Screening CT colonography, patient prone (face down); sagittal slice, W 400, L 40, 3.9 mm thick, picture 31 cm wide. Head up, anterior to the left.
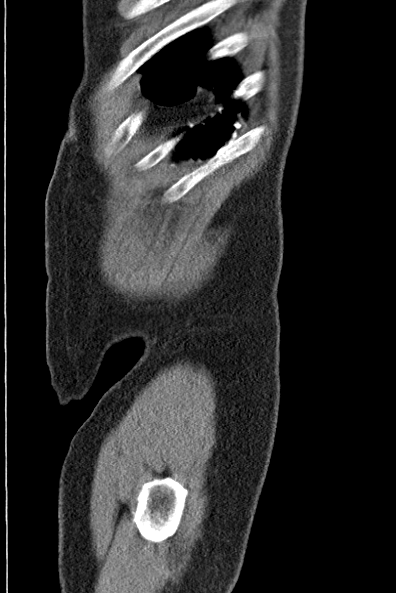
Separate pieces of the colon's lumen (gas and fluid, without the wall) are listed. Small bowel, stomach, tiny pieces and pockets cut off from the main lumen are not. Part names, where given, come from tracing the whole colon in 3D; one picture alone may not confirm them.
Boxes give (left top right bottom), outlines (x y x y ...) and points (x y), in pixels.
The plane lies 14 cm left of the midline. 2 separate pieces of colon lumen.
1. Loop of colon: (149 78 193 102); 1.4 cm wide; no fluid.
2. Loop of colon: outline (211 122 224 124 224 134 221 135 218 140 213 139 211 142 207 144 202 140 198 145 192 143 191 139 194 139 198 131 201 128 205 128 207 130 207 125); 1.2 cm wide; gas-filled, no fluid.